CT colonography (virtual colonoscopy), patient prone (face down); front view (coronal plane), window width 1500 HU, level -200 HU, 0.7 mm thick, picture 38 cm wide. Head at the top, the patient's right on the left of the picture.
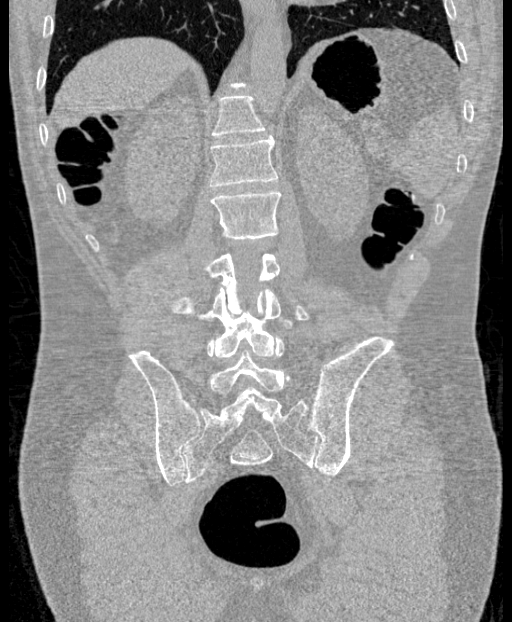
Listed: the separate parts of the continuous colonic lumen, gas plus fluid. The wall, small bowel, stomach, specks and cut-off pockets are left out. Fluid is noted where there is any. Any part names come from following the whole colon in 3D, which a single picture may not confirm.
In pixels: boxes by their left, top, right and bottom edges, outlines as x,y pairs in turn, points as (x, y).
The open lumen of the colon shows in 5 places.
Right colic (hepatic) flexure, on the patient's right, at (l=56, t=118, r=112, b=185): 2.3 cm wide. Cecum-ascending junction, on the patient's right, at (l=74, t=186, r=100, b=204): 1.3 cm wide. Right colic (hepatic) flexure, on the patient's right, at (l=102, t=115, r=116, b=127): 0.6 cm wide. Rectum, near the midline, at (l=199, t=475, r=298, b=566): 4.0 cm wide. Descending colon, on the patient's left, at outline (391,189,400,191,410,199,412,205,417,206,412,209,422,213,422,221,420,226,414,227,415,232,406,243,396,241,401,248,394,253,393,259,383,262,379,267,372,266,363,256,362,245,365,239,374,234,385,236,383,232,373,228,372,222,377,207,383,204,387,207,393,205,385,200,385,193): 2.6 cm wide.